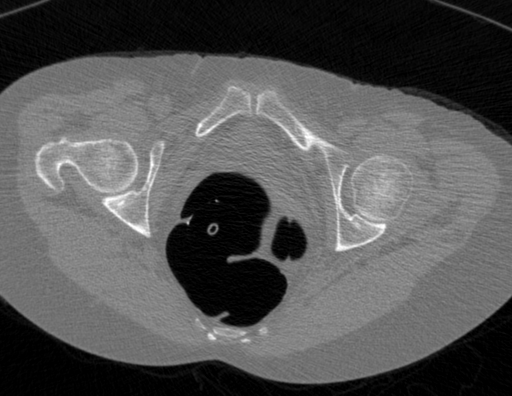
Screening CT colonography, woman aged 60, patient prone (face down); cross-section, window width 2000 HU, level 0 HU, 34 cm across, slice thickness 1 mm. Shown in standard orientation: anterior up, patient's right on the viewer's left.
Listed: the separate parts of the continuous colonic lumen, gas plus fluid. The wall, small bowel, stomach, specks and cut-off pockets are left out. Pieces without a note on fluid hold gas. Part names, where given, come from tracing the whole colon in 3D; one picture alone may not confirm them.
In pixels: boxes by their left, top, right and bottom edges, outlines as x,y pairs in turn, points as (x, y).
Height: about 14 cm below the iliac crests. 2 separate pieces of colon lumen.
1. Colon, near the midline: outline (220,173,249,179,261,189,268,205,258,226,255,248,248,253,231,253,225,261,230,264,263,260,285,279,284,292,276,305,246,325,223,321,230,315,227,310,210,315,197,306,167,257,171,232,178,225,188,226,194,215,182,217,192,192,205,179); 4.6 cm wide.
2. Colon, on the patient's left: (l=272, t=220, r=305, b=258); 1.8 cm wide.